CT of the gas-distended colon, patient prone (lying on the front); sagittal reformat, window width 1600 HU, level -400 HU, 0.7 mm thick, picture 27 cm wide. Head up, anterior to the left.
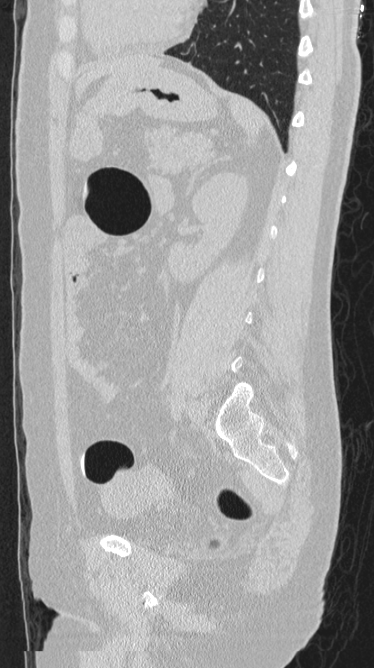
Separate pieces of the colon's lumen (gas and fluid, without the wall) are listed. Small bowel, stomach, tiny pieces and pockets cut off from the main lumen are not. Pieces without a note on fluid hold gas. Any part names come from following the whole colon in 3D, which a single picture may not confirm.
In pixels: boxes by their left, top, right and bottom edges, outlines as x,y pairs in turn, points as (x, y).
The plane lies 3 cm left of the midline. Colon lumen: 3 pieces.
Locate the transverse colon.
(l=82, t=167, r=150, b=235), 4.3 cm wide, a little fluid, up to 5 mm deep, fluid at (l=82, t=190, r=88, b=198).
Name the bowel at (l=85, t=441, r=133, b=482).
Sigmoid colon, 2.4 cm wide, gas-filled; some tagged residue lies along the wall.
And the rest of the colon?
Rectosigmoid region, (l=219, t=491, r=249, b=518), 1.6 cm wide.